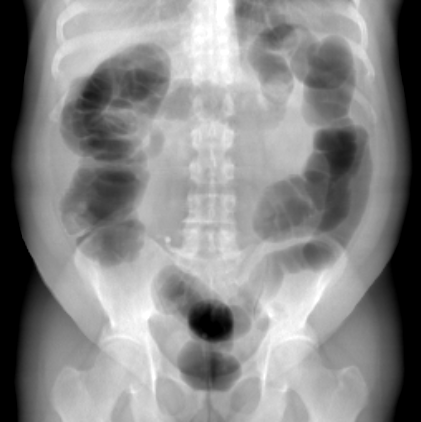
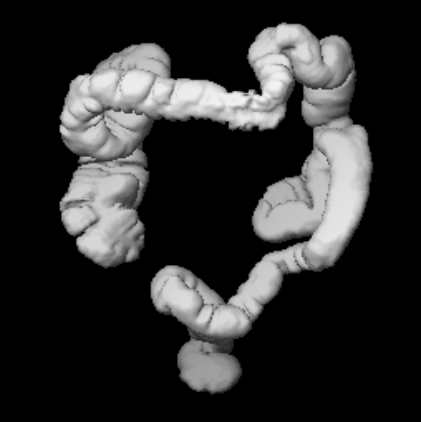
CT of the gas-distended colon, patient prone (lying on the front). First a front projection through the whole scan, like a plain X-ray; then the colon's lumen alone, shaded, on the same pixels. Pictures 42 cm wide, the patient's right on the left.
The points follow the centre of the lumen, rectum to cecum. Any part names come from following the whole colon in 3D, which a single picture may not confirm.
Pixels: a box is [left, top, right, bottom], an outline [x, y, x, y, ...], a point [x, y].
Rectum: [225, 385] to [216, 367] to [225, 335] to [223, 325].
Upper rectum or lowest sigmoid colon: [223, 325] to [224, 324] to [206, 308].
Sigmoid colon: [206, 308] to [172, 294] to [175, 293] to [202, 315] to [237, 317] to [263, 294] to [281, 268] to [311, 255] to [328, 246] to [346, 210] to [347, 172] to [343, 141] to [330, 166] to [331, 185].
Junction of the sigmoid and descending colon: [331, 185] to [320, 220] to [282, 226] to [266, 226].
Descending colon: [266, 226] to [285, 200] to [315, 182] to [342, 156] to [333, 119] to [335, 86] to [337, 70].
Splenic flexure: [337, 70] to [333, 63] to [311, 67].
Transverse colon: [311, 67] to [289, 41] to [269, 63] to [282, 84] to [259, 113] to [221, 110] to [185, 102] to [147, 97] to [108, 87] to [81, 110] to [90, 140] to [125, 138] to [137, 102] to [152, 70] to [146, 65].
Hepatic flexure: [146, 65] to [125, 81] to [103, 106].
Ascending colon: [103, 106] to [109, 145] to [117, 180] to [111, 194].
Upper cecum or lowest ascending colon: [111, 194] to [100, 214].
Cecum: [100, 214] to [108, 239].
Centerline length 187 cm. It holds 2,040 mL of gas and 20 mL of fluid. The lumen is widest in the ascending colon (4.3 cm). Above the top of the iliac crests, the splenic flexure rises 17 cm and the hepatic flexure 14 cm. The sigmoid colon loops up to 8 cm above the top of the iliac crests.